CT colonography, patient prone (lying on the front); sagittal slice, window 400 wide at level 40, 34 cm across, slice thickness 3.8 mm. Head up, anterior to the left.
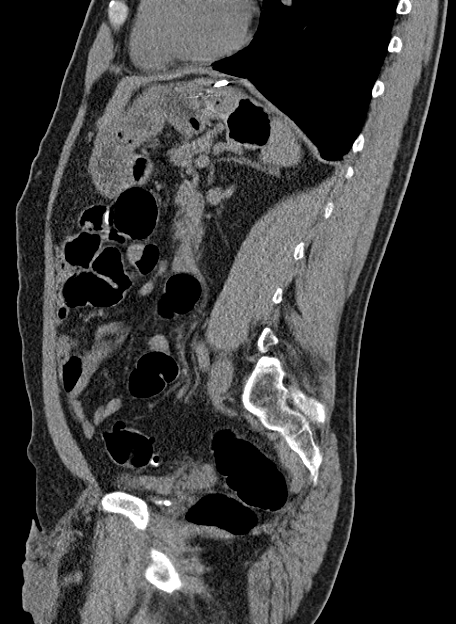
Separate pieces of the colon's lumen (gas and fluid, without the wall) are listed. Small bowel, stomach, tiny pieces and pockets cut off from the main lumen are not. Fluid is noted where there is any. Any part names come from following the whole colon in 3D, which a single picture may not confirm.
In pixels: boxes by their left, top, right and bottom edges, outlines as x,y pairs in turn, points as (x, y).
The plane lies 4 cm left of the midline. 5 separate pieces of colon lumen.
1. Sigmoid colon: (l=111, t=434, r=130, b=459); 1.2 cm wide.
2. Transverse colon: (l=118, t=190, r=156, b=237); 2.8 cm wide.
3. Sigmoid colon: (l=135, t=438, r=150, b=464); 0.9 cm wide.
4. Rectum: outline (213,496,223,497,237,503,251,513,253,516,252,523,242,531,232,531,215,523,199,523,192,520,189,516,193,509,203,500); 2.1 cm wide.
5. Rectum near the sigmoid colon: outline (223,434,229,435,229,441,249,445,272,465,281,478,285,491,278,507,253,505,229,484,230,475,221,472,216,454,218,438); 3.1 cm wide.